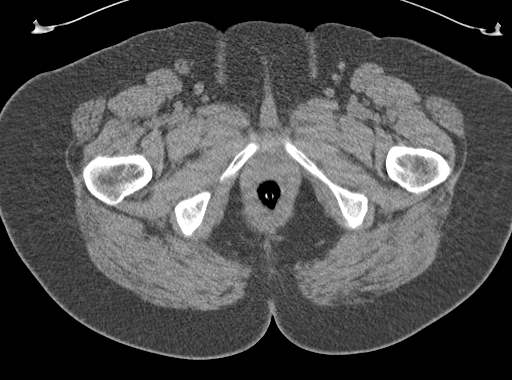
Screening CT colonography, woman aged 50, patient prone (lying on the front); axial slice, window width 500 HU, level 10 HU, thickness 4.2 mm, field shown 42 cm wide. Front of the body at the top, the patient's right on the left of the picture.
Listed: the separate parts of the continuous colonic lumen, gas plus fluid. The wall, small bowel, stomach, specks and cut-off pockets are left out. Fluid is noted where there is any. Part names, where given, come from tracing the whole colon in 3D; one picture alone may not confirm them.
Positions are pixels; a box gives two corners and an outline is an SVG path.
The slice lies about 18 cm below the iliac crests. The open lumen of the colon shows in one place.
1. Rectum, near the midline: x1=259 y1=184 x2=278 y2=205; 1.4 cm wide.